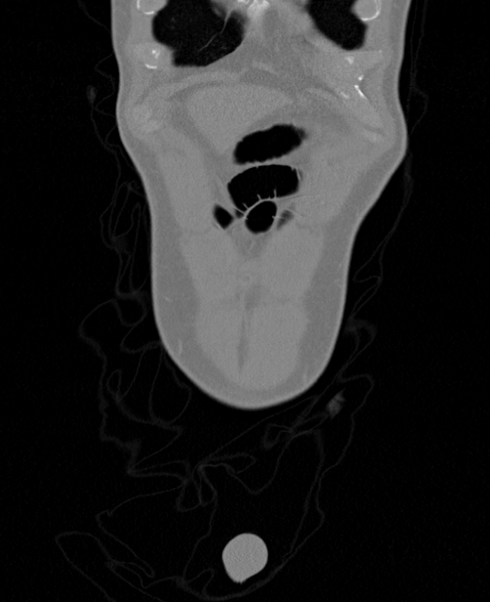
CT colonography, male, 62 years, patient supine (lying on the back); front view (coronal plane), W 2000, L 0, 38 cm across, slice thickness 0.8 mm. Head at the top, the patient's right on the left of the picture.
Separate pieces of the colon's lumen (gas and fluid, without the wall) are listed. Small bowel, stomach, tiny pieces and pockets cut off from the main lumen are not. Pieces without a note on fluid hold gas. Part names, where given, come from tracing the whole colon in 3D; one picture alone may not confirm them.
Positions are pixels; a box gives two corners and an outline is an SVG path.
The open lumen of the colon shows in one place.
1. Transverse colon, near the midline: x1=235 y1=126 x2=300 y2=162; 2.3 cm wide.